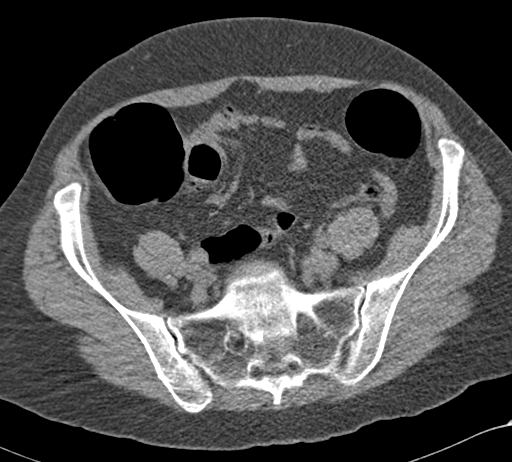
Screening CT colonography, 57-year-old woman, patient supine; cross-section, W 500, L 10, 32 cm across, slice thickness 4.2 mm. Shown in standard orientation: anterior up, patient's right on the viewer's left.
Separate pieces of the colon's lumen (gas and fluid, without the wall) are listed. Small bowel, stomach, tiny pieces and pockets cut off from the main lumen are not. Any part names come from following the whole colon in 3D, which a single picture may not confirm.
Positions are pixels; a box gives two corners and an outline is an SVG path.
Level: about 5 cm below the iliac crests. Colon lumen: 2 pieces.
1. Cecum, on the patient's right: x1=91 y1=104 x2=182 y2=203; 4.8 cm wide; gas-filled, no fluid.
2. Junction of the sigmoid and descending colon, on the patient's left: x1=347 y1=90 x2=418 y2=154; 3.7 cm wide; gas-filled, no fluid.
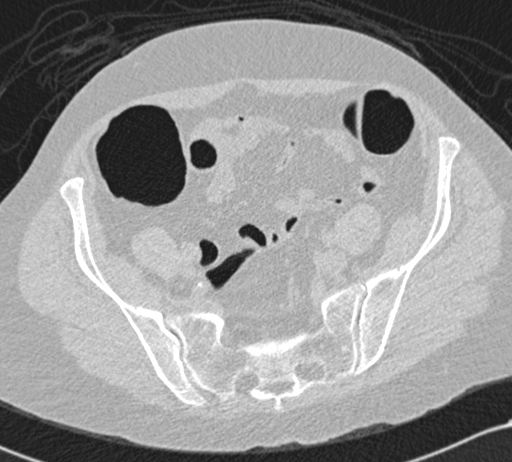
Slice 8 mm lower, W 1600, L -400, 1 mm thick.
The open lumen of the colon shows in 3 places.
1. Cecum, on the patient's right: x1=97 y1=106 x2=185 y2=204; 5.2 cm wide; gas only.
2. Sigmoid colon near the descending colon, on the patient's left: x1=344 y1=105 x2=354 y2=133; 0.6 cm wide; gas-filled, no fluid.
3. Junction of the sigmoid and descending colon, on the patient's left: x1=362 y1=90 x2=413 y2=153; 3.1 cm wide; filled with gas.
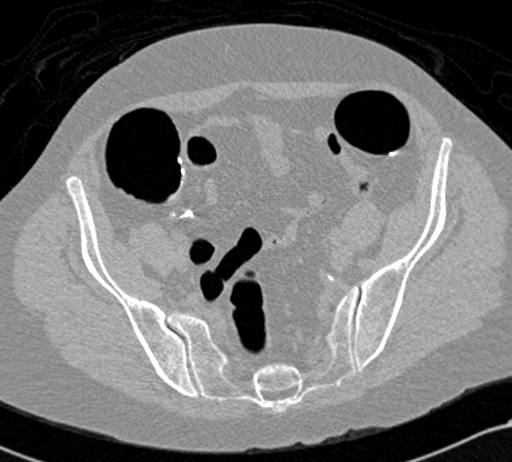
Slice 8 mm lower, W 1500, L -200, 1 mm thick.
Colon lumen: 3 pieces.
1. Cecum, on the patient's right: x1=106 y1=108 x2=180 y2=202; 4.4 cm wide; gas-filled; some tagged residue lies along the wall.
2. Sigmoid colon, near the midline: x1=231 y1=282 x2=264 y2=350; 1.8 cm wide; gas-filled, no fluid.
3. Junction of the sigmoid and descending colon, on the patient's left: x1=335 y1=91 x2=408 y2=153; 3.8 cm wide; gas only.